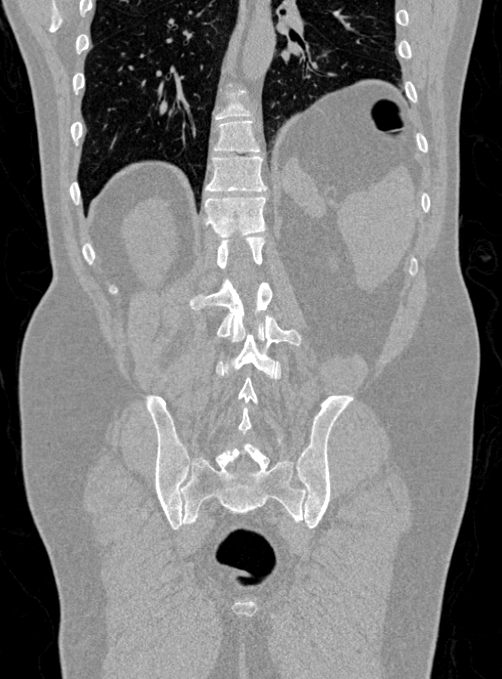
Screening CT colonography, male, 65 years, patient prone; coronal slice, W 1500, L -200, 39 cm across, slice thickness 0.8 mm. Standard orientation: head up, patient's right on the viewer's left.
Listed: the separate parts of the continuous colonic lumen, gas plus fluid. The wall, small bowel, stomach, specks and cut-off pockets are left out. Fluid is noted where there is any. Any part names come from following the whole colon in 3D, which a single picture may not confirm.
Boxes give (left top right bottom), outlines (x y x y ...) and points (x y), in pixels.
2 separate pieces of colon lumen.
1. Rectum near the sigmoid colon, near the midline: outline (238 529 262 537 272 549 274 563 269 573 256 583 244 584 240 577 252 578 254 576 246 569 220 562 216 556 221 544); 2.9 cm wide.
2. Descending colon near the left colic (splenic) flexure, on the patient's left: (372 100 401 130); 2.0 cm wide.